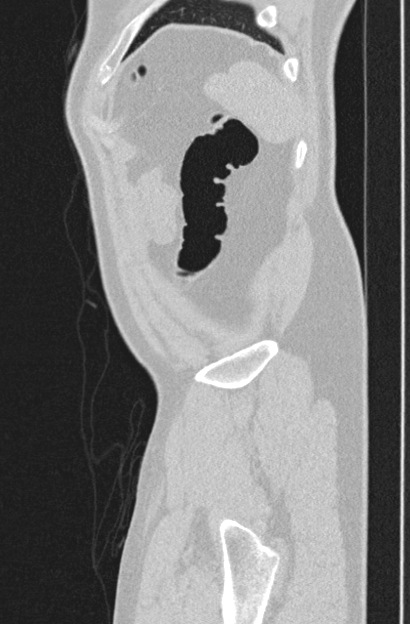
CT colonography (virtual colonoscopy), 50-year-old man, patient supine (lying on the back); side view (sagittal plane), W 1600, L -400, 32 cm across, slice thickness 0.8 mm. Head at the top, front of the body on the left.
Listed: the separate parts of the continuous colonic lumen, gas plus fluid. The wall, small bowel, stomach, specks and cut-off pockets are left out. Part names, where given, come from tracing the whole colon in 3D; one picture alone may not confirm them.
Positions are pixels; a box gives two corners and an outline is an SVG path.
The plane lies 13 cm left of the midline. Colon lumen: one piece.
1. Descending colon: outline M233 119L255 137L257 152L249 162L237 167L226 163L229 173L223 178H212L215 184L224 186L222 201L214 204L223 207L225 227L213 236L219 241L217 253L199 270L189 271L178 263L185 240L184 227L188 224L181 188L183 161L196 137L214 135Z; 3.1 cm wide; gas only.